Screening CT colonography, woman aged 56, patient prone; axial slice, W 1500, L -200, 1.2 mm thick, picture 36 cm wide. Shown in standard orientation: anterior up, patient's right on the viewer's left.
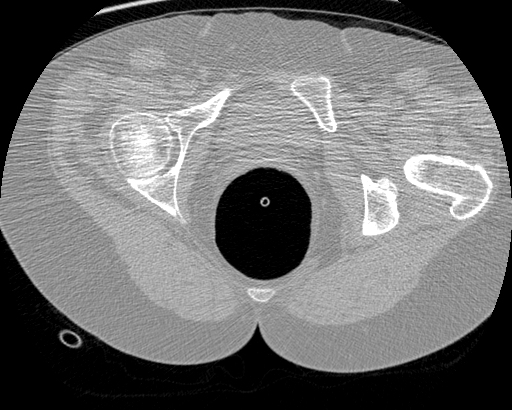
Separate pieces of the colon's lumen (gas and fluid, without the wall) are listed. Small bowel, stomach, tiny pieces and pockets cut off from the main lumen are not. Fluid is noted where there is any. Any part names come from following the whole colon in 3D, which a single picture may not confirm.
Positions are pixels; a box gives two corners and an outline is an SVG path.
Level: about 16 cm below the iliac crests. One piece of colon lumen.
1. Rectum, near the midline: x1=215 y1=168 x2=310 y2=279; 6.6 cm wide.